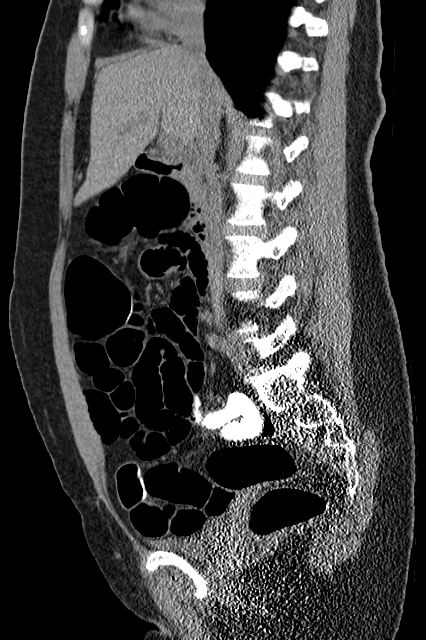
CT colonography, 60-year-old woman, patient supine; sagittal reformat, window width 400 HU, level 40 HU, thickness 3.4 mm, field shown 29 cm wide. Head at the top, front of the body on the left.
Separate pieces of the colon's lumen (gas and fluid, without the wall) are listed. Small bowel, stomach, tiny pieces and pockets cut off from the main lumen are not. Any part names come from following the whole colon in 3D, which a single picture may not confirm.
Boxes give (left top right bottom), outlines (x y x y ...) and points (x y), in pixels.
The plane lies 2 cm right of the midline. The open lumen of the colon shows in 4 places.
Transverse colon at (66 258 129 334): 4.0 cm wide, filled with gas. Right colic (hepatic) flexure at (89 176 186 239): 3.1 cm wide, gas only. Sigmoid colon near the rectum at (209 445 294 487): 2.6 cm wide, filled with gas. Rectum at outline (285 489 316 496 323 503 327 503 327 508 325 511 319 511 313 516 312 514 292 524 275 526 267 532 257 532 253 525 254 508 257 503 267 494): 2.4 cm wide, almost all gas.